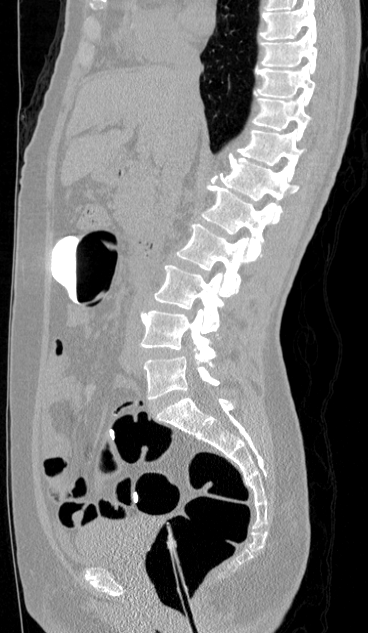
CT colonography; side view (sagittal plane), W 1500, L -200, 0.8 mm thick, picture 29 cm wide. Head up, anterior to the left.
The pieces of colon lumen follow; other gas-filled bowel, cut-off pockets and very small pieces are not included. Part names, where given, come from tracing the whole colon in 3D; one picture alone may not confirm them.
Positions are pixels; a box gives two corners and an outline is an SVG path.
Position: prone, as the fluid layers on the anterior side.
The plane lies 1 cm right of the midline. 8 separate pieces of colon lumen.
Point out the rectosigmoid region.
Outline M200 453L213 454L229 463L238 472L246 489L247 498L242 500L208 492L214 483L210 479L199 488H194L190 481L189 468L195 456Z, 2.1 cm wide, gas only.
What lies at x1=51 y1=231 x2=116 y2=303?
Transverse colon, 4.5 cm wide, fluid fills about 40%, tagged bright, near 1020 HU, up to 26 mm deep, fluid at x1=51 y1=234 x2=83 y2=303.
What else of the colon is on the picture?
Sigmoid colon, x1=103 y1=450 x2=114 y2=470, 0.8 cm wide, filled with gas.
Sigmoid colon, x1=113 y1=412 x2=170 y2=462, 2.3 cm wide, gas-filled; some tagged residue lies along the wall.
Sigmoid colon, x1=136 y1=473 x2=178 y2=514, 2.8 cm wide, gas-filled; some tagged residue lies along the wall.
Rectum, outline M165 524L167 533L165 548L169 553L175 590L184 614L179 609L161 600L154 581L152 582L147 572V554Z, 2.0 cm wide, gas-filled; some tagged residue lies along the wall.
Rectum, outline M199 497L245 505L249 516L245 538L240 542L224 540L234 547L232 554L210 568L190 596L177 540L168 520L176 516L189 520L185 506Z, 3.7 cm wide, gas only.
Colonic loop, x1=178 y1=574 x2=196 y2=632, 0.3 cm wide, gas, with bright residue at its wall.